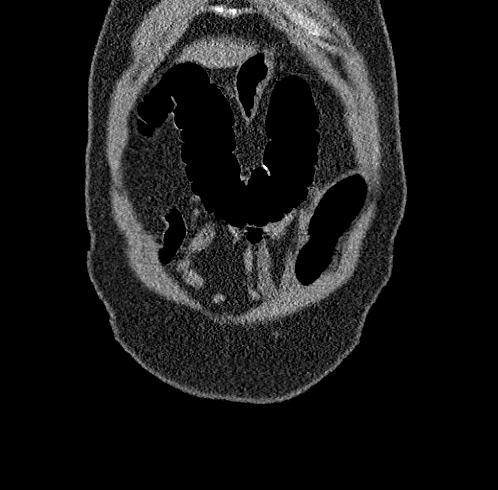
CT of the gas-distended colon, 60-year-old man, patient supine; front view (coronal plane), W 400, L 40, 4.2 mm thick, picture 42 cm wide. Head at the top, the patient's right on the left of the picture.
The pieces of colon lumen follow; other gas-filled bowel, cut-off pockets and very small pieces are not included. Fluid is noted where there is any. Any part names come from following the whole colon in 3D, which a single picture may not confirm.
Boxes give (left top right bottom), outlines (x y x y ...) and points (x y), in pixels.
Colon lumen: 2 pieces.
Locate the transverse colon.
Across the midline, outline (187 64 199 68 207 80 204 88 215 88 228 105 234 144 229 154 244 189 258 169 273 175 264 159 275 140 267 132 275 90 294 79 306 86 316 114 311 129 318 137 310 146 313 173 303 186 305 196 277 220 234 224 206 206 188 175 192 162 183 157 188 142 176 123 179 103 172 93 167 91 171 105 158 120 143 117 141 108 150 108 146 99 154 101 152 93 168 74), 4.1 cm wide.
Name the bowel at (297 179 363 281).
Sigmoid colon, 2.8 cm wide.